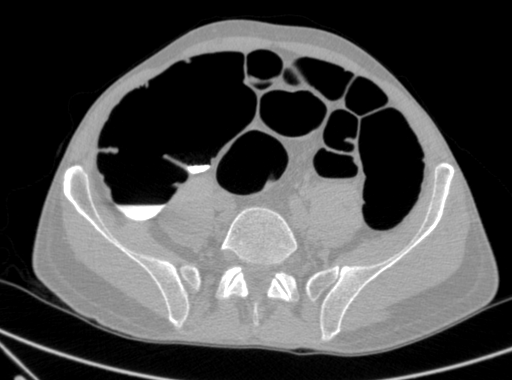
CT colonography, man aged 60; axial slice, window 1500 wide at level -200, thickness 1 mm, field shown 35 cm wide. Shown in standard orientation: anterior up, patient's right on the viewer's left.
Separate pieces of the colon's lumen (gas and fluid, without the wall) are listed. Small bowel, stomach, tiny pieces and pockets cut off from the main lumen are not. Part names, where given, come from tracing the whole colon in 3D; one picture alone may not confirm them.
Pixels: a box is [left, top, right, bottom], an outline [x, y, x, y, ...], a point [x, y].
The fluid lies against the posterior wall of the bowel, so the patient is supine (lying on the back).
Height: about 4 cm below the iliac crests. Colon lumen: 4 pieces.
1. Cecum near the ascending colon, on the patient's right: outline [223, 52, 243, 56, 241, 81, 255, 96, 252, 118, 209, 158, 209, 167, 203, 161, 204, 168, 199, 171, 192, 168, 199, 162, 163, 153, 161, 157, 181, 169, 185, 179, 170, 185, 175, 189, 164, 201, 166, 205, 151, 217, 127, 217, 117, 207, 112, 189, 98, 167, 100, 153, 119, 152, 117, 146, 99, 146, 101, 132, 113, 109, 130, 92, 146, 89, 150, 80, 174, 64, 189, 64, 193, 57]; 6.4 cm wide; fluid fills about 5%, contrast-tagged, about 720 HU, up to 13 mm deep, fluid at [192, 163, 204, 171] and [117, 202, 166, 220].
2. Sigmoid colon, near the midline: [217, 131, 286, 193]; 3.3 cm wide; gas-filled, no fluid.
3. Sigmoid colon, near the midline: [260, 91, 325, 135]; 3.0 cm wide; filled with gas.
4. Junction of the sigmoid and descending colon, on the patient's left: [359, 108, 423, 229]; 4.0 cm wide; gas-filled, no fluid.